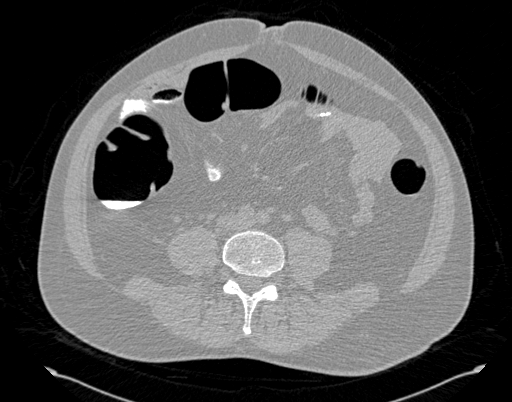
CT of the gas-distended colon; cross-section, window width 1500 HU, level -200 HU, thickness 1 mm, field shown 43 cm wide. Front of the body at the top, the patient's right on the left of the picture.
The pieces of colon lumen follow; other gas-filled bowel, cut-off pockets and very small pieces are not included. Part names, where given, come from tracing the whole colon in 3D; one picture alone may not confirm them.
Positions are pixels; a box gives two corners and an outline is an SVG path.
The fluid lies against the back wall of the bowel, so the patient is supine.
The slice lies about 1 cm above the top of the iliac crests. 4 separate pieces of colon lumen.
Ascending colon near the cecum, on the patient's right, at x1=93 y1=115 x2=172 y2=208: 4.7 cm wide, about 5% fluid, tagged bright, near 2120 HU, up to 8 mm deep, fluid at x1=102 y1=199 x2=140 y2=208. Sigmoid colon, near the midline, at x1=184 y1=59 x2=280 y2=120: 3.8 cm wide, gas only. Transverse colon, on the patient's left, at x1=307 y1=86 x2=316 y2=100: 0.8 cm wide, gas-filled, no fluid. Descending colon, on the patient's left, at x1=391 y1=159 x2=424 y2=193: 2.4 cm wide, gas only.
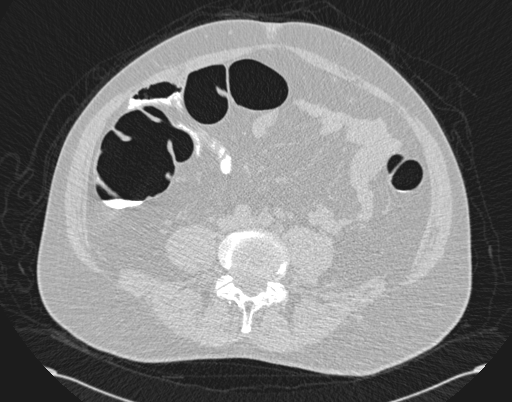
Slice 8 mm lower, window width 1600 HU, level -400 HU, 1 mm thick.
5 separate pieces of colon lumen.
Ascending colon near the cecum, on the patient's right, at outline M145 107L159 110L172 127L186 133L192 142L191 153L186 159L177 160L168 138L165 146L173 171L164 174L167 186L148 194L138 204L109 206L97 186L113 200L120 196L97 169L103 140L112 131L121 141H130L132 137L115 126L121 117L133 111H140L155 123L163 121Z: 4.8 cm wide, about 5% fluid, contrast-tagged, about 1390 HU, up to 10 mm deep, fluid at x1=104 y1=197 x2=141 y2=208. Sigmoid colon, on the patient's right, at x1=184 y1=65 x2=227 y2=123: 2.8 cm wide, filled with gas. Sigmoid colon, near the midline, at x1=229 y1=60 x2=287 y2=109: 3.8 cm wide, filled with gas. Sigmoid-descending junction, on the patient's left, at x1=388 y1=155 x2=401 y2=171: 0.7 cm wide, no fluid. Descending colon, on the patient's left, at x1=392 y1=160 x2=421 y2=189: 2.1 cm wide, no fluid.
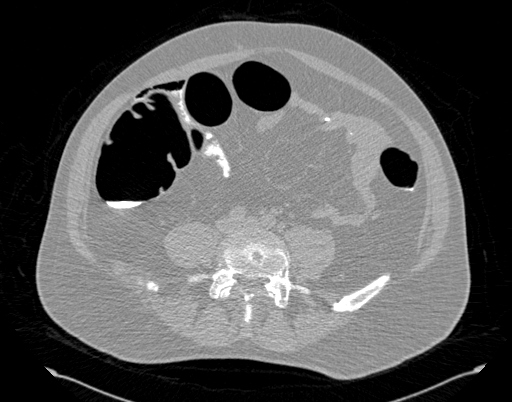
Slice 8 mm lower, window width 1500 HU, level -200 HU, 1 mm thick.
The open lumen of the colon shows in 5 places.
Cecum near the ascending colon, on the patient's right, at outline M155 94L163 95L176 114L187 139L189 159L178 167L172 153L167 152L166 160L174 172L170 185L165 189L161 185L155 196L136 205L113 207L100 195L96 183L102 147L113 143L110 134L124 112L135 119L143 117L133 109L134 105L142 103L150 111L155 110L150 103L155 102L150 97Z: 5.4 cm wide, under 5% fluid, contrast-tagged, about 1960 HU, up to 7 mm deep, fluid at x1=107 y1=200 x2=141 y2=208. Sigmoid colon, on the patient's right, at x1=185 y1=73 x2=231 y2=125: 3.6 cm wide, gas-filled; some tagged residue lies along the wall. Cecum, on the patient's right, at x1=192 y1=130 x2=202 y2=148: 0.8 cm wide, filled with gas. Sigmoid colon, near the midline, at x1=233 y1=61 x2=290 y2=110: 3.6 cm wide, gas only. Sigmoid-descending junction, on the patient's left, at x1=381 y1=148 x2=417 y2=186: 2.4 cm wide, gas only.